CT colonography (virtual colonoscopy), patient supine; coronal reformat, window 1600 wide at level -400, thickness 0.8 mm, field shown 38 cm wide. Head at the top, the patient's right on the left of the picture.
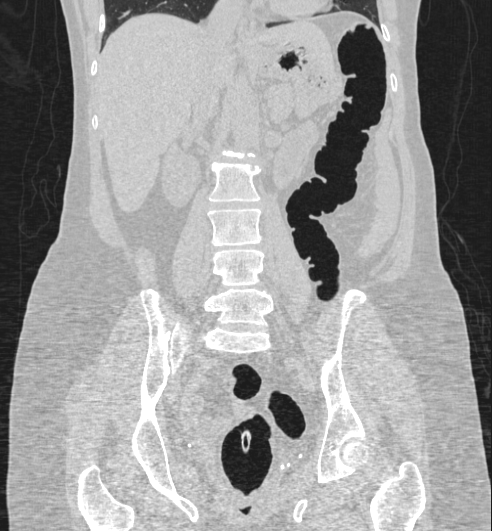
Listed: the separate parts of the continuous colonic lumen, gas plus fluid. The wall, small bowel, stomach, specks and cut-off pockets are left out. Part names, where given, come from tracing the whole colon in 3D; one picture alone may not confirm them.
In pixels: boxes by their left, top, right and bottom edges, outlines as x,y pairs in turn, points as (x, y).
The open lumen of the colon shows in 4 places.
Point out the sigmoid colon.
Near the midline, (l=233, t=364, r=260, b=399), 1.8 cm wide, no fluid; on the patient's left, outline (274,392,287,395,301,412,304,428,299,436,289,436,277,424,274,413,269,407), 2.1 cm wide, no fluid.
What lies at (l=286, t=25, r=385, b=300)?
Descending colon running into the left colic (splenic) flexure, 3.3 cm wide, filled with gas.
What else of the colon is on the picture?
Rectum, near the midline, (l=222, t=415, r=271, b=493), 3.8 cm wide, gas-filled, no fluid.